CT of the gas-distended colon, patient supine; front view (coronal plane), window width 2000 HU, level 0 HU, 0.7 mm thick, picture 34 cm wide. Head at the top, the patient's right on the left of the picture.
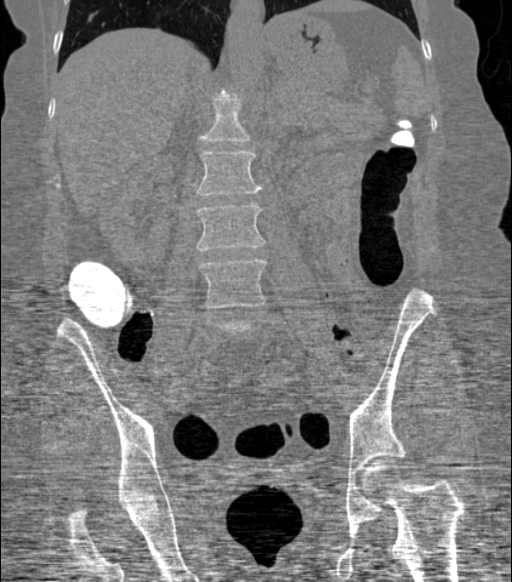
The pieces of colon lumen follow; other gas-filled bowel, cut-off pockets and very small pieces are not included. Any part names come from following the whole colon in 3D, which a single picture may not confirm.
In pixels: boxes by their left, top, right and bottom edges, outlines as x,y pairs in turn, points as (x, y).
7 separate pieces of colon lumen.
Cecum, on the patient's right, at (l=69, t=262, r=131, b=326): 3.2 cm wide, filled with fluid, contrast-tagged, about 1240 HU. Sigmoid colon, on the patient's right, at (l=174, t=415, r=217, b=459): 2.5 cm wide, gas-filled, no fluid. Rectum, near the midline, at outline (263,485,276,489,267,491,281,491,290,498,292,502,288,505,293,504,299,510,302,525,296,535,283,537,287,540,293,537,284,545,279,543,281,546,277,552,264,557,275,555,269,566,257,563,253,554,260,552,251,552,235,540,239,537,229,532,226,518,228,509,237,498,257,491): 3.8 cm wide, gas-filled; some tagged residue lies along the wall. Sigmoid colon, near the midline, at (l=236, t=424, r=283, b=457): 2.0 cm wide, no fluid. Sigmoid colon, on the patient's left, at (l=300, t=413, r=328, b=448): 1.7 cm wide, no fluid. Descending colon, on the patient's left, at outline (392,148,411,149,415,161,405,172,404,186,396,193,396,208,383,213,392,218,389,226,401,253,402,266,392,283,381,285,372,282,361,263,362,181,373,156,379,150,387,153): 2.6 cm wide, gas only. Descending colon, on the patient's left, at (l=390, t=120, r=414, b=146): 1.0 cm wide, fluid-filled, almost no gas, tagged bright, near 2160 HU.